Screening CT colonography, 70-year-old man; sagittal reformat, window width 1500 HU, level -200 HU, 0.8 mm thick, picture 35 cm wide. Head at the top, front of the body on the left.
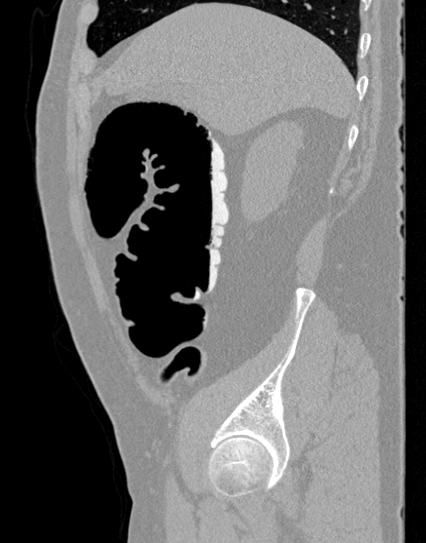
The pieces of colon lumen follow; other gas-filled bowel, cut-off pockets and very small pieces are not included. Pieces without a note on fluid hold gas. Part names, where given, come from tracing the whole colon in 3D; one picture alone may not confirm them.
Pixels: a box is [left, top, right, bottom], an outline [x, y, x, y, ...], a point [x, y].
Patient supine (face up): fluid settles along the back wall.
The plane lies 9 cm right of the midline. The open lumen of the colon shows in one place.
1. Stretch from the transverse colon to the cecum: [85, 102, 228, 357]; 6.2 cm wide; fluid fills about 10%, tagged (430 HU), up to 20 mm deep, fluid at [204, 140, 228, 290], [193, 291, 199, 298] and [202, 313, 207, 327].